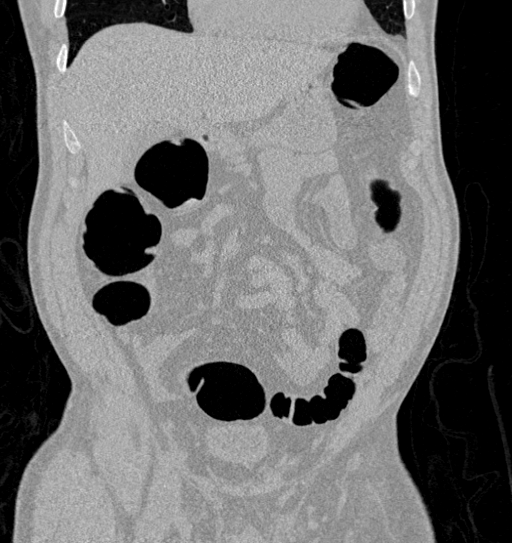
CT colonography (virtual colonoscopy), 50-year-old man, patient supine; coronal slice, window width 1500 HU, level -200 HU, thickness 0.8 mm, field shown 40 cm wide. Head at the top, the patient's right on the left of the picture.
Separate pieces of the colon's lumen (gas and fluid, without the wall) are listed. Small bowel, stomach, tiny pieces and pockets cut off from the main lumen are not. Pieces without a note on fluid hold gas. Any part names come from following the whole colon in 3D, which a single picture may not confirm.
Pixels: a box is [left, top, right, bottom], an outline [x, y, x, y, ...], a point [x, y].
9 separate pieces of colon lumen.
| Part | Side | Place | Width |
| --- | --- | --- | --- |
| upper cecum or lowest ascending colon | on the patient's right | [84, 191, 160, 275] | 5.0 cm |
| cecum | on the patient's right | [93, 282, 149, 325] | 3.2 cm |
| transverse colon near the hepatic flexure | on the patient's right | [135, 139, 207, 207] | 4.4 cm |
| sigmoid colon near the rectum | near the midline | [188, 362, 264, 420] | 4.3 cm |
| sigmoid colon | on the patient's left | [271, 392, 290, 417] | 1.4 cm |
| sigmoid colon | on the patient's left | outline [335, 374, 350, 379, 354, 387, 351, 398, 346, 401, 347, 403, 340, 409, 338, 415, 324, 422, 316, 422, 312, 419, 306, 424, 295, 423, 293, 418, 297, 399, 302, 399, 308, 403, 315, 395, 318, 395, 325, 400, 327, 396, 324, 389, 329, 384, 329, 379] | 2.0 cm |
| left colic (splenic) flexure running into the transverse colon | on the patient's left | [332, 43, 397, 107] | 4.3 cm |
| sigmoid colon near the descending colon | on the patient's left | [338, 329, 365, 372] | 2.0 cm |
| transverse colon | on the patient's left | outline [380, 181, 384, 184, 387, 190, 394, 193, 398, 198, 398, 218, 392, 230, 385, 230, 385, 228, 377, 221, 376, 218, 379, 206, 373, 197, 372, 189, 374, 188, 373, 185] | 1.7 cm |